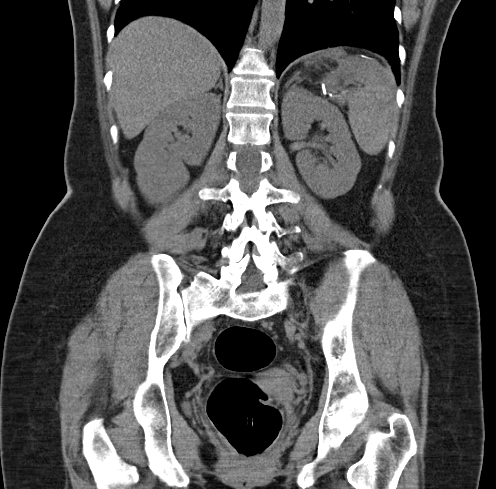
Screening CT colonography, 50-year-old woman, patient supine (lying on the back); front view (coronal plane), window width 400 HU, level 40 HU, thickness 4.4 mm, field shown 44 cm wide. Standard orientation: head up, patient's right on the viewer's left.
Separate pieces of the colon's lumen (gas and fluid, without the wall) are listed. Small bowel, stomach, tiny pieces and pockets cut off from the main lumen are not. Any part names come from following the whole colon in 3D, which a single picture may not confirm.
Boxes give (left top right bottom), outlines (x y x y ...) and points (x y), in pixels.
Colon lumen: 2 pieces.
Rectum, near the midline, at (208 380 279 452): 4.3 cm wide, no fluid. Rectosigmoid region, near the midline, at (216 328 274 370): 3.7 cm wide, filled with gas.